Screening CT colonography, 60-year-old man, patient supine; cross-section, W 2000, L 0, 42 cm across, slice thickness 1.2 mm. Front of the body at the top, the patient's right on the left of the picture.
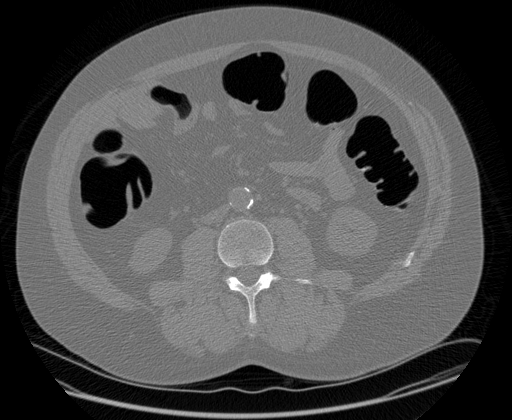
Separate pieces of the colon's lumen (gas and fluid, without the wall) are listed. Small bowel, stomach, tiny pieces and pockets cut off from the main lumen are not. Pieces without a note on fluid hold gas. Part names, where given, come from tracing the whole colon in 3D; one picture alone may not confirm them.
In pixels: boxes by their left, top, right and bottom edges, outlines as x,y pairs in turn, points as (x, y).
The slice lies about 4 cm above the iliac crests. The open lumen of the colon shows in 5 places.
1. Ascending colon, on the patient's right: outline (131,157,138,159,147,169,151,182,149,194,145,194,138,176,136,186,141,200,134,207,132,186,128,181,124,189,124,215,106,227,93,224,87,215,94,209,82,197,83,167,95,158,105,167,114,167); 3.4 cm wide.
2. Cecum, on the patient's right: (l=94, t=131, r=121, b=151); 1.6 cm wide.
3. Transverse colon, near the midline: (l=223, t=53, r=285, b=110); 3.5 cm wide.
4. Transverse colon, on the patient's left: (l=307, t=70, r=356, b=123); 3.6 cm wide.
5. Descending colon, on the patient's left: outline (369,116,379,117,387,124,389,133,398,144,392,152,401,151,402,161,407,160,412,167,407,175,410,177,416,173,417,176,413,189,395,204,384,204,378,198,378,193,384,190,377,188,377,185,384,179,380,177,370,181,365,176,365,172,373,167,369,164,359,167,356,164,367,152,362,149,352,157,347,152,348,142,358,122); 2.9 cm wide.